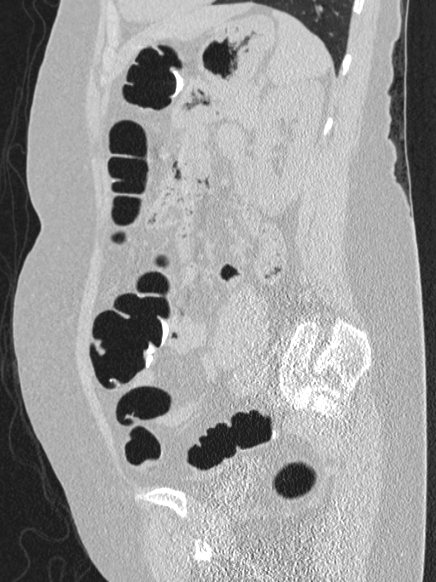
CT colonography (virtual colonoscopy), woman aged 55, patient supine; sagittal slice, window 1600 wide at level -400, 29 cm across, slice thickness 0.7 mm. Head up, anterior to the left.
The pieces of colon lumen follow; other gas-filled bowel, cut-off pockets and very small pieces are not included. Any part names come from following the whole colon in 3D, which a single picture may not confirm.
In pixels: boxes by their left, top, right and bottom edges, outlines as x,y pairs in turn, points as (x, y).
The plane lies 5 cm left of the midline. The open lumen of the colon shows in 9 places.
1. Transverse colon: outline (127,293,139,298,164,298,168,312,166,317,155,316,161,335,158,346,147,341,154,350,151,363,128,381,109,377,113,386,106,387,96,375,90,354,91,346,100,356,106,352,102,339,94,336,93,327,97,316,108,310,129,319,128,313,114,306,117,298); 2.9 cm wide; fluid fills about 5%, tagged bright, near 880 HU, up to 8 mm deep, fluid at (l=143, t=346, r=154, b=366).
2. Transverse colon: (l=108, t=158, r=147, b=193); 1.7 cm wide; gas only.
3. Transverse colon: (l=110, t=121, r=146, b=157); 2.2 cm wide; no fluid.
4. Transverse colon: (l=112, t=196, r=139, b=225); 1.6 cm wide; filled with gas.
5. Transverse colon near the left colic (splenic) flexure: (l=123, t=46, r=180, b=108); 2.6 cm wide; gas-filled; some tagged residue lies along the wall.
6. Sigmoid colon: (l=125, t=427, r=159, b=463); 1.7 cm wide; no fluid.
7. Transverse colon: (l=137, t=273, r=167, b=292); 1.3 cm wide; no fluid.
8. Sigmoid colon: outline (253,410,257,411,259,417,261,415,265,420,269,418,269,428,274,430,274,437,245,448,236,444,233,455,224,456,216,465,215,463,207,468,197,467,189,462,189,450,194,445,202,445,200,438,207,436,208,429,214,429,219,423,230,428,233,416,239,412,249,415); 2.1 cm wide; almost all gas.
9. Rectum: (l=275, t=463, r=313, b=497); 1.9 cm wide; gas-filled, no fluid.